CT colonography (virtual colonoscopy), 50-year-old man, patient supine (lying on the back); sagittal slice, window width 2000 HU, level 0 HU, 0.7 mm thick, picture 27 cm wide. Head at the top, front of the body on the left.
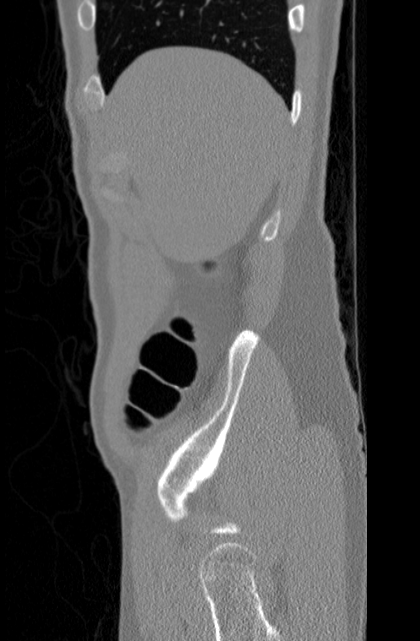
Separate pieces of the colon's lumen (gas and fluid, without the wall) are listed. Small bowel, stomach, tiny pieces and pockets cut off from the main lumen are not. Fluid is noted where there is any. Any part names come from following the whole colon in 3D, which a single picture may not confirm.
Positions are pixels; a box gives two corners and an outline is an SVG path.
The plane lies 12 cm right of the midline. Colon lumen: 4 pieces.
1. Cecum: x1=126 y1=406 x2=148 y2=427; 0.9 cm wide.
2. Cecum: outline M138 370L145 371L161 384L169 386L178 392V400L171 410L165 412L162 416H154L130 400L133 376Z; 2.1 cm wide.
3. Cecum near the ascending colon: x1=140 y1=332 x2=196 y2=386; 2.6 cm wide.
4. Ascending colon: x1=171 y1=319 x2=193 y2=340; 1.0 cm wide.